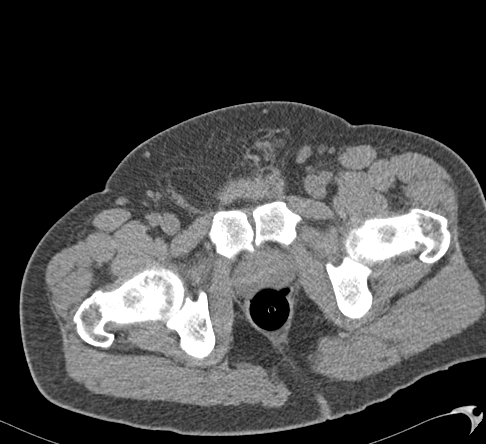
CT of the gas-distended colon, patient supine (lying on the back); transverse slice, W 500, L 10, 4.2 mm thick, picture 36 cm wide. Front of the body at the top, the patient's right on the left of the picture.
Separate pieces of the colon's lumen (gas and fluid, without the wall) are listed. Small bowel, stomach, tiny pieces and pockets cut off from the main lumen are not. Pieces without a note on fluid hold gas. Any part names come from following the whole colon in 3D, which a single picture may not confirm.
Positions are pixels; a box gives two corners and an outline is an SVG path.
Height: about 15 cm below the top of the iliac crests. One piece of colon lumen.
| Part | Place | Width |
| --- | --- | --- |
| rectum | x1=251 y1=290 x2=287 y2=328 | 2.6 cm |